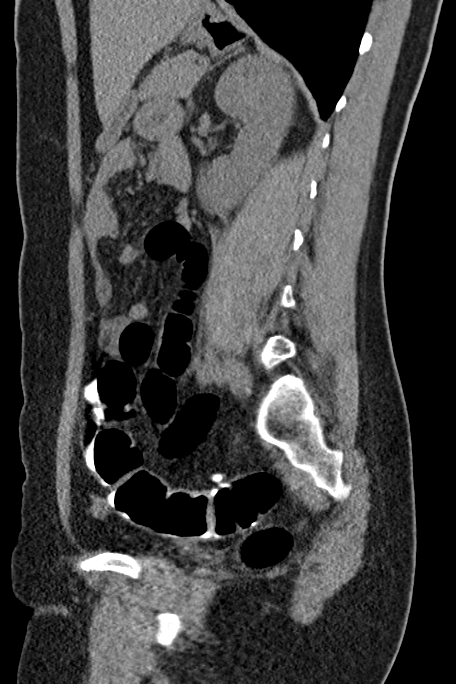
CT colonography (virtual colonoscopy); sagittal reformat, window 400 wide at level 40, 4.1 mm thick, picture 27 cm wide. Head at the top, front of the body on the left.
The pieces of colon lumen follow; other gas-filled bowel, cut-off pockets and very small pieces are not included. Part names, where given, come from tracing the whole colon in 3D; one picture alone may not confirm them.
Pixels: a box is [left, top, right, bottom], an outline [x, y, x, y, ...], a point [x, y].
Position: prone, as the fluid layers on the front side.
The plane lies 3 cm left of the midline. Colon lumen: 7 pieces.
Transverse colon at outline [111, 365, 126, 367, 134, 381, 133, 395, 122, 403, 115, 413, 111, 411, 110, 404, 106, 399, 102, 396, 100, 402, 96, 403, 89, 398, 87, 392, 88, 388, 95, 381, 100, 381, 100, 375]: 2.1 cm wide, about 15% fluid, contrast-tagged, about 880 HU, up to 9 mm deep, fluid at [87, 381, 101, 403]. Sigmoid colon at outline [108, 430, 119, 431, 125, 436, 127, 443, 124, 453, 129, 453, 135, 449, 140, 455, 136, 465, 128, 467, 110, 481, 97, 469, 91, 469, 87, 462, 87, 449, 91, 442, 96, 441, 100, 433]: 2.1 cm wide, 15% of it is fluid, contrast-tagged, about 510 HU, up to 6 mm deep, fluid at [87, 441, 96, 469]. Sigmoid colon at outline [140, 472, 155, 479, 164, 489, 160, 501, 162, 509, 174, 494, 186, 496, 189, 508, 197, 498, 203, 497, 203, 530, 195, 534, 159, 530, 136, 521, 129, 512, 118, 508, 117, 494]: 2.2 cm wide, gas, with bright residue at its wall. Sigmoid colon at outline [215, 490, 219, 493, 221, 493, 223, 490, 225, 491, 224, 495, 227, 504, 226, 507, 229, 516, 229, 521, 232, 527, 229, 531, 225, 531, 224, 533, 220, 533, 217, 530, 219, 526, 219, 512, 217, 504, 218, 494, 214, 493]: 0.7 cm wide, filled with gas. Sigmoid colon at [237, 482, 254, 526]: 1.0 cm wide, no fluid. Rectosigmoid region at [246, 531, 287, 564]: 1.7 cm wide, gas only. Sigmoid colon at outline [254, 475, 268, 475, 272, 478, 272, 480, 276, 483, 278, 487, 278, 492, 275, 499, 272, 501, 270, 506, 266, 508, 266, 510, 263, 510, 261, 501, 251, 484, 250, 476]: 1.3 cm wide, gas-filled, no fluid.